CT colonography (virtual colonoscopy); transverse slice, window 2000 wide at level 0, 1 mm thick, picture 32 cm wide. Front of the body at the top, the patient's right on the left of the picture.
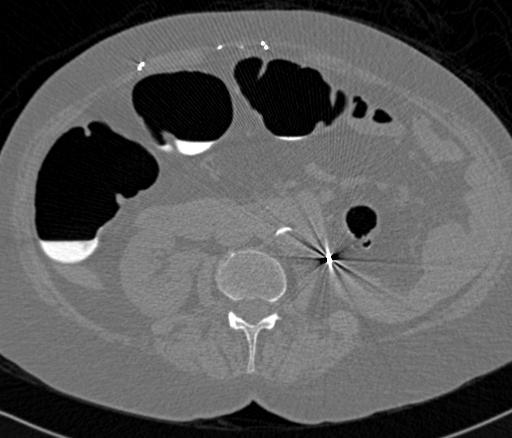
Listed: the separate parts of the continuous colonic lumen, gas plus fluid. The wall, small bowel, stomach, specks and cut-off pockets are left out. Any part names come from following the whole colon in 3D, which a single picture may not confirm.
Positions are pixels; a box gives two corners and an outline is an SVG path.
The fluid lies against the posterior wall of the bowel, so the patient is supine (face up).
Height: about 7 cm above the top of the iliac crests. 4 separate pieces of colon lumen.
| Part | Side | Place | Width | Content |
| --- | --- | --- | --- | --- |
| colonic loop | on the patient's right | outline M93 122L142 147L155 160L157 175L151 184L131 196L115 192L118 207L95 230L97 244L92 252L76 262H60L51 258L40 242L35 205L38 175L49 151L63 134L80 127L89 137L92 132L88 126Z | 4.9 cm | 10% of it is fluid, contrast-tagged, about 930 HU, up to 17 mm deep, fluid at x1=40 y1=236 x2=97 y2=262 |
| colonic loop | on the patient's right | x1=133 y1=71 x2=232 y2=154 | 4.9 cm | about 10% fluid, contrast-tagged, about 1100 HU, up to 11 mm deep, fluid at x1=159 y1=138 x2=214 y2=154 |
| colonic loop | near the midline | outline M249 58L261 61L258 80L273 60L317 71L329 87L332 109L337 93H342V109L329 124L318 120L301 139L277 138L243 94L235 77L238 63Z | 4.1 cm | under 5% fluid, tagged (680 HU), up to 4 mm deep, fluid at x1=277 y1=135 x2=304 y2=140 |
| colonic loop | on the patient's left | x1=347 y1=206 x2=375 y2=237 | 1.6 cm | gas-filled, no fluid |